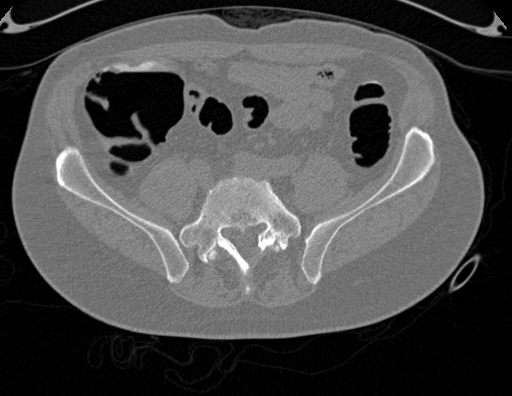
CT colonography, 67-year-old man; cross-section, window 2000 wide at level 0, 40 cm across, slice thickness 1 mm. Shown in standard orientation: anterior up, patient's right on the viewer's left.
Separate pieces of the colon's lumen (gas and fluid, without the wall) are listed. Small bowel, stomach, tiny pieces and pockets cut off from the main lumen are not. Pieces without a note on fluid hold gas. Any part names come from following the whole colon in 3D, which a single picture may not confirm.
In pixels: boxes by their left, top, right and bottom edges, outlines as x,y pairs in turn, points as (x, y).
Position: prone (lying on the front), as the fluid layers on the anterior side.
Height: about 4 cm below the iliac crests. 5 separate pieces of colon lumen.
Cecum, on the patient's right, at (l=85, t=62, r=183, b=143): 4.2 cm wide, fluid fills about 10%, contrast-tagged, about 340 HU, up to 9 mm deep, fluid at (l=103, t=62, r=172, b=73). Upper cecum or lowest ascending colon, on the patient's right, at (l=110, t=145, r=149, b=160): 1.2 cm wide. Upper cecum or lowest ascending colon, on the patient's right, at (l=111, t=163, r=126, b=173): 0.6 cm wide. Junction of the sigmoid and descending colon, on the patient's left, at (l=350, t=104, r=390, b=165): 2.8 cm wide. Sigmoid colon near the descending colon, on the patient's left, at (l=355, t=84, r=383, b=99): 1.1 cm wide.